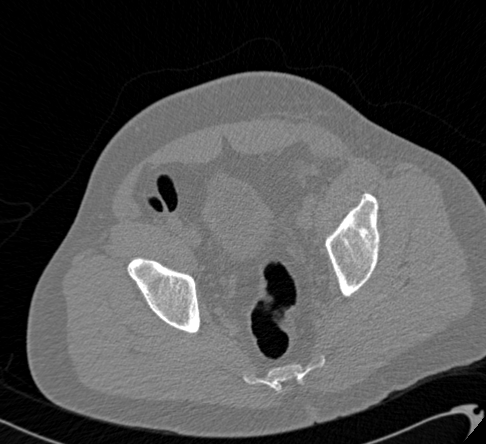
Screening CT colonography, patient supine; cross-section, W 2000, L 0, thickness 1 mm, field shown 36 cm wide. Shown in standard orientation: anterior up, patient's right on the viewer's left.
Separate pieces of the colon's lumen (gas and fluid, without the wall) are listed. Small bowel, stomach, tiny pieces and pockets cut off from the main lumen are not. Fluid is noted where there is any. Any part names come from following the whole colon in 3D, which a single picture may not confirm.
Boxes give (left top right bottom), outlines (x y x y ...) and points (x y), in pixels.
Height: about 10 cm below the top of the iliac crests. One piece of colon lumen.
| Part | Place | Width |
| --- | --- | --- |
| rectum near the sigmoid colon | outline (270 264 275 266 280 264 284 267 295 291 293 304 282 305 269 312 275 326 287 337 284 352 275 358 267 356 261 350 258 338 252 329 254 310 263 308 263 312 268 311 274 302 274 296 267 289 268 280 264 272) | 2.1 cm |